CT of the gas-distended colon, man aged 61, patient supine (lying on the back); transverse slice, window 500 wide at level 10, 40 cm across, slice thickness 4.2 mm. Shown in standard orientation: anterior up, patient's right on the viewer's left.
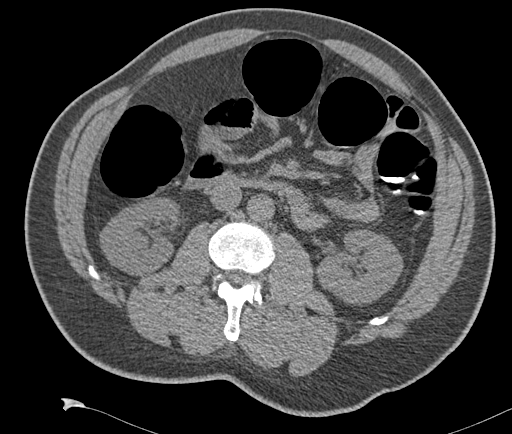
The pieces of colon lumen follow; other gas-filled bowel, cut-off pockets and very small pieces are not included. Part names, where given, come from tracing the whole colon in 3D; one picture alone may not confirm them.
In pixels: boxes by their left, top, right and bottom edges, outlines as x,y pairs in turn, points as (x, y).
The slice lies about 6 cm above the iliac crests. Colon lumen: 6 pieces.
Right colic (hepatic) flexure running into the ascending colon, on the patient's right, at (l=101, t=107, r=182, b=196): 4.7 cm wide, filled with gas. Transverse colon, on the patient's left, at (l=243, t=40, r=320, b=115): 5.0 cm wide, gas-filled, no fluid. Transverse colon, on the patient's left, at (l=319, t=78, r=386, b=144): 4.7 cm wide, filled with gas. Descending colon, on the patient's left, at outline (404,134,413,138,422,146,419,155,415,161,405,169,405,174,381,174,379,171,385,169,378,161,381,151,391,143,403,139,405,137): 2.3 cm wide, gas-filled; some tagged residue lies along the wall. Descending colon, on the patient's left, at (l=415, t=198, r=428, b=208): 0.7 cm wide, no fluid. Descending colon, on the patient's left, at outline (429,160,433,161,434,163,434,172,431,178,431,185,427,191,418,190,416,189,416,187,425,180,424,177,419,176,418,174,420,169): 1.0 cm wide, gas-filled, no fluid.
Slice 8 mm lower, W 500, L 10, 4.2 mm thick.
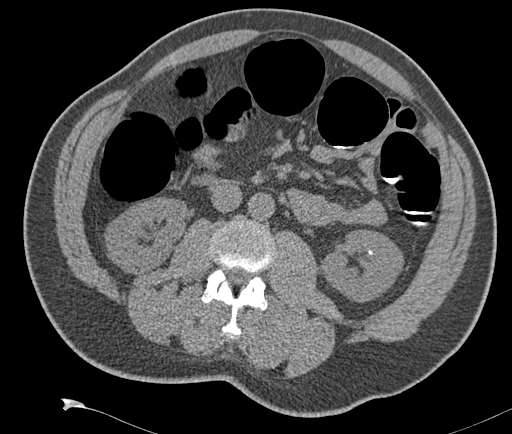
Colon lumen: 7 pieces.
Ascending colon near the right colic (hepatic) flexure, on the patient's right, at (l=102, t=117, r=173, b=199): 4.2 cm wide, gas only. Cecum near the ascending colon, on the patient's right, at (l=178, t=120, r=200, b=146): 1.7 cm wide, gas-filled, no fluid. Cecum, on the patient's right, at (l=184, t=74, r=203, b=89): 1.0 cm wide, filled with gas. Cecum, near the midline, at (l=205, t=117, r=222, b=134): 1.0 cm wide, gas only. Transverse colon, on the patient's left, at (l=245, t=40, r=323, b=114): 5.0 cm wide, gas-filled, no fluid. Transverse colon, on the patient's left, at (l=318, t=78, r=386, b=145): 4.8 cm wide, gas-filled; some tagged residue lies along the wall. Descending colon, on the patient's left, at (l=382, t=133, r=439, b=209): 3.0 cm wide, gas-filled; some tagged residue lies along the wall.
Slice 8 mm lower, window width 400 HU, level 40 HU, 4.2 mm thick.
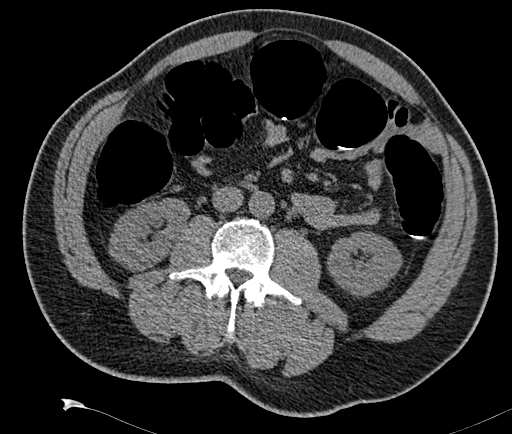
5 separate pieces of colon lumen.
Ascending colon near the right colic (hepatic) flexure, on the patient's right, at (l=97, t=122, r=171, b=201): 5.1 cm wide, gas-filled, no fluid. Cecum near the ascending colon, on the patient's right, at (l=167, t=62, r=236, b=154): 3.1 cm wide, filled with gas. Transverse colon, on the patient's left, at (l=253, t=41, r=321, b=117): 4.2 cm wide, gas-filled, no fluid. Transverse colon, on the patient's left, at (l=317, t=80, r=386, b=147): 4.7 cm wide, filled with gas. Descending colon, on the patient's left, at outline (397,137,404,139,396,147,411,141,417,143,439,175,441,199,437,215,429,231,420,239,412,237,404,227,404,223,415,222,402,216,401,209,407,207,398,202,394,175,387,164,388,144): 3.5 cm wide, under 5% fluid, tagged bright, near 200 HU, up to 5 mm deep, fluid at (l=411, t=234, r=424, b=239).